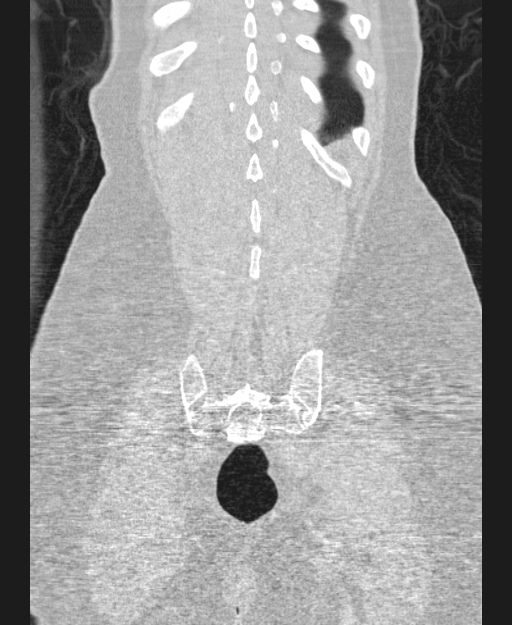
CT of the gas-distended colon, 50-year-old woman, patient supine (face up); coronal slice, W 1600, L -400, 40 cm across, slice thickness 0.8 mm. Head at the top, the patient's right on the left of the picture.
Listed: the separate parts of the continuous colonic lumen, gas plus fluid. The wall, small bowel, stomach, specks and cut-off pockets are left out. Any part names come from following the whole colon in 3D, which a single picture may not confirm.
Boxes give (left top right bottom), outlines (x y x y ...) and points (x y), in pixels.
The open lumen of the colon shows in one place.
Rectum, near the midline, at (217 446 276 522): 4.2 cm wide, gas only.